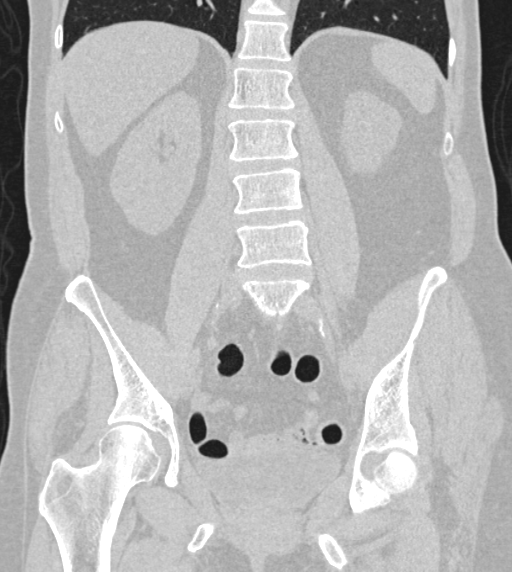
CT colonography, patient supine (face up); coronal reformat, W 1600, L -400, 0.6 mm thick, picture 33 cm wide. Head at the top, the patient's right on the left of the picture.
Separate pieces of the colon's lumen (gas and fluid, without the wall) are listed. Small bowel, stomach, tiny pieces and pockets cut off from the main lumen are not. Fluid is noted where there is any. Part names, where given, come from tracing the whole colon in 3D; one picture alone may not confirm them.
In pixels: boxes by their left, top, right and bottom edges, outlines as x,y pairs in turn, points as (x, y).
3 separate pieces of colon lumen.
1. Loop of colon, near the midline: (l=271, t=353, r=290, b=374); 1.1 cm wide.
2. Loop of colon, on the patient's left: (l=296, t=356, r=318, b=381); 1.4 cm wide.
3. Loop of colon, on the patient's left: (l=322, t=425, r=340, b=443); 1.1 cm wide.